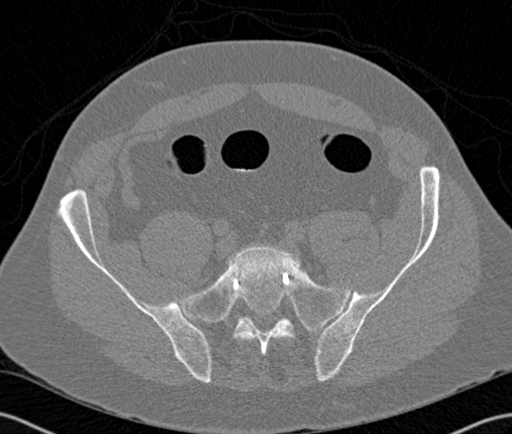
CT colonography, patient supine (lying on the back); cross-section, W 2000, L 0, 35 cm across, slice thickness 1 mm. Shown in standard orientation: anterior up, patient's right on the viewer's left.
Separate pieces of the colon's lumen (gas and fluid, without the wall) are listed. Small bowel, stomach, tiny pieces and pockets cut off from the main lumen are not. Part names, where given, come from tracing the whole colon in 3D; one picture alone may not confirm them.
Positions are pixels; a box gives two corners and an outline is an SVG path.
Height: about 6 cm below the top of the iliac crests. 3 separate pieces of colon lumen.
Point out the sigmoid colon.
On the patient's right, x1=173 y1=136 x2=203 y2=173, 1.9 cm wide, no fluid; near the midline, x1=222 y1=131 x2=268 y2=168, 2.6 cm wide, gas-filled; some tagged residue lies along the wall; on the patient's left, x1=325 y1=135 x2=370 y2=171, 2.4 cm wide, no fluid.
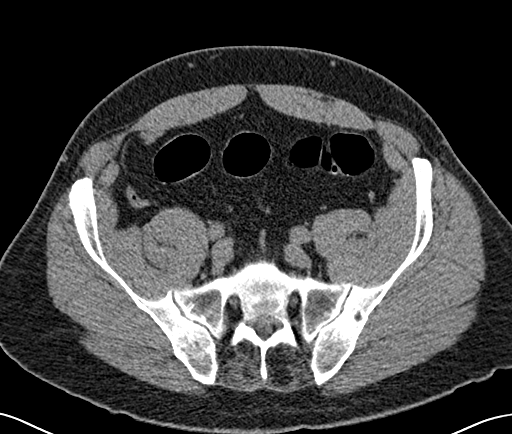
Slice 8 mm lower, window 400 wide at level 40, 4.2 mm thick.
The open lumen of the colon shows in 4 places.
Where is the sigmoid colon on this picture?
On the patient's right, x1=155 y1=136 x2=208 y2=179, 2.5 cm wide, gas only; near the midline, x1=224 y1=134 x2=268 y2=174, 2.5 cm wide, no fluid; on the patient's left, x1=294 y1=139 x2=318 y2=163, 1.5 cm wide, gas-filled, no fluid; on the patient's left, x1=333 y1=135 x2=372 y2=172, 2.2 cm wide, gas-filled, no fluid.
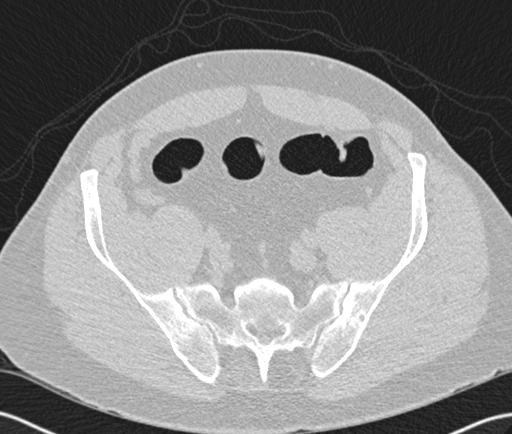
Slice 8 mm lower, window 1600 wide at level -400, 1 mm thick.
The open lumen of the colon shows in 3 places.
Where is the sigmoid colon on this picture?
On the patient's right, x1=153 y1=139 x2=202 y2=182, 1.9 cm wide, filled with gas; near the midline, x1=223 y1=138 x2=263 y2=178, 2.3 cm wide, gas-filled, no fluid; on the patient's left, x1=280 y1=134 x2=372 y2=175, 2.6 cm wide, gas only.